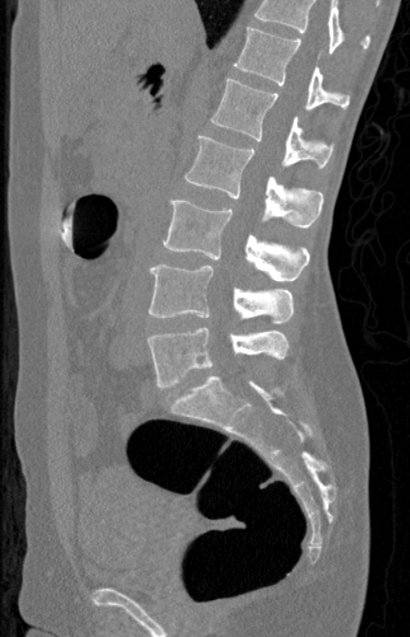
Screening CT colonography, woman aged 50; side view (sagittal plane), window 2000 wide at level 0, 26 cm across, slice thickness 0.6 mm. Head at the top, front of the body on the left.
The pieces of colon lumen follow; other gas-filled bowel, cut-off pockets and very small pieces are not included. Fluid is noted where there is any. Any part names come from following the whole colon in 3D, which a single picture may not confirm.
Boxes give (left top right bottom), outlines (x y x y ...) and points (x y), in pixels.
The fluid lies against the front wall of the bowel, so the patient is prone.
The plane lies in the midline. 2 separate pieces of colon lumen.
1. Transverse colon: (60 195 116 258); 3.2 cm wide; 20% of it is fluid, contrast-tagged, about 420 HU, up to 11 mm deep, fluid at (60 201 77 251).
2. Stretch from the rectum to the sigmoid colon: outline (157 420 218 432 225 438 216 451 217 459 232 442 239 442 270 472 258 484 260 490 275 482 288 488 305 521 305 532 299 543 298 560 283 578 228 597 191 597 183 578 183 562 194 540 211 530 245 529 247 525 233 514 208 518 199 509 199 502 193 502 211 475 212 463 185 494 138 475 128 457 128 441 136 428); 4.2 cm wide; a trace of fluid.